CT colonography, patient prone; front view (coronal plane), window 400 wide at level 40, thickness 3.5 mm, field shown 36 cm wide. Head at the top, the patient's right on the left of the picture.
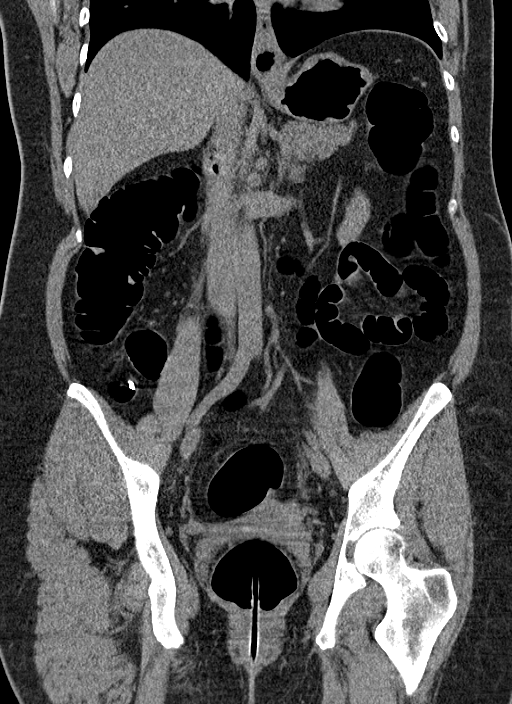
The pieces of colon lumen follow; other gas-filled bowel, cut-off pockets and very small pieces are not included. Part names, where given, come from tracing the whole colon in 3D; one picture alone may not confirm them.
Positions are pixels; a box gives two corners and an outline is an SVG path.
Colon lumen: 11 pieces.
1. Stretch from the right colic (hepatic) flexure to the upper cecum or lowest ascending colon, on the patient's right: outline M163 179L188 192L175 214L171 237L164 240L151 229L149 232L159 246L154 248L146 242L141 245L149 250L144 252L147 256L154 257L153 263L143 265L145 273L136 271L140 279L126 274L125 281L130 287L140 285L139 298L134 304L124 305L129 312L117 328L81 327L78 317L93 315L77 309L79 303L87 300L79 294L77 268L86 250L95 257L108 253L106 247L87 244V221L97 225L92 214L101 200H110L120 190L154 182L174 192Z; 3.7 cm wide; gas only.
2. Cecum near the ascending colon, on the patient's right: x1=85 y1=333 x2=113 y2=342; 0.7 cm wide; filled with gas.
3. Cecum, on the patient's right: x1=116 y1=388 x2=133 y2=398; 0.7 cm wide; filled with gas.
4. Right colic (hepatic) flexure, on the patient's right: x1=175 y1=171 x2=196 y2=189; 1.0 cm wide; no fluid.
5. Sigmoid colon, near the midline: x1=209 y1=446 x2=281 y2=514; 3.4 cm wide; gas-filled, no fluid.
6. Rectum, near the midline: outline M253 543L271 547L282 555L294 577V588L268 609L261 605V579L256 557L250 572L247 605L242 606L223 597L213 587L214 575L223 558L234 549Z; 2.5 cm wide; gas-filled, no fluid.
7. Descending colon near the sigmoid colon, on the patient's left: x1=353 y1=356 x2=399 y2=423; 3.2 cm wide; filled with gas.
8. Descending colon running into the left colic (splenic) flexure, on the patient's left: x1=367 y1=83 x2=431 y2=171; 3.5 cm wide; gas-filled, no fluid.
9. Transverse colon, on the patient's left: x1=410 y1=193 x2=433 y2=215; 1.5 cm wide; gas only.
10. Transverse colon, on the patient's left: x1=413 y1=171 x2=433 y2=189; 1.2 cm wide; gas only.
11. Transverse colon, on the patient's left: x1=415 y1=216 x2=445 y2=254; 1.8 cm wide; gas-filled, no fluid.